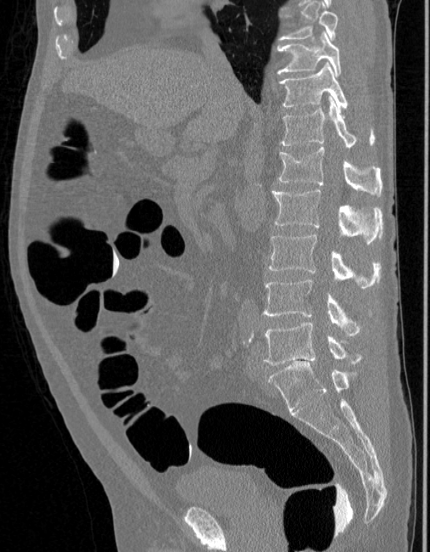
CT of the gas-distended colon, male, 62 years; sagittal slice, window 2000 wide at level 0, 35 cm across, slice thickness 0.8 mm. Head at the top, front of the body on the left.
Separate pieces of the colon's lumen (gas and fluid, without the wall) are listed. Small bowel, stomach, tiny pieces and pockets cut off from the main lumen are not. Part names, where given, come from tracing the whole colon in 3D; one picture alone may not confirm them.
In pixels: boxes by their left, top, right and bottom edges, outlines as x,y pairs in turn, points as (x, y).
The fluid lies against the posterior wall of the bowel, so the patient is supine (face up).
The plane lies 1 cm right of the midline. 9 separate pieces of colon lumen.
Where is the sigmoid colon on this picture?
(l=98, t=355, r=137, b=388), 2.5 cm wide, gas only; (l=102, t=337, r=124, b=353), 1.2 cm wide, gas-filled, no fluid; outline (128,390,131,390,132,393,127,394,125,397,118,400,111,406,107,406,102,399,102,395,104,394,122,393,127,392), 1.0 cm wide, gas only; outline (137,394,143,395,143,403,146,404,142,409,135,412,125,423,125,419,132,415,133,413,127,412,126,414,120,416,115,414,114,411,124,402,133,398), 1.2 cm wide, no fluid; outline (152,407,161,411,164,419,174,417,183,430,187,443,192,446,190,459,181,465,169,465,163,471,156,470,150,461,145,460,126,432), 3.8 cm wide, under 5% fluid, tagged (570 HU), up to 4 mm deep, fluid at (l=188, t=445, r=192, b=459).
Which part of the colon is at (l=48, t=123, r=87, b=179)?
Transverse colon running into the hepatic flexure, 2.2 cm wide, filled with gas.
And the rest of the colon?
Transverse colon, outline (62,220,76,220,86,230,103,232,105,242,118,259,115,275,89,282,67,304,55,303,38,290,28,262,28,247,33,242,49,244,61,259,70,256,71,249,52,237,53,227), 3.6 cm wide, under 5% fluid, tagged bright, near 890 HU, up to 6 mm deep, fluid at (l=112, t=253, r=118, b=274).
Rectum near the sigmoid colon, outline (222,404,253,406,283,419,323,455,332,477,328,482,282,487,268,476,263,466,213,459,199,448,199,423,205,411), 4.9 cm wide, gas only.
Rectum, (l=284, t=484, r=353, b=551), 4.6 cm wide, about 20% fluid, tagged bright, near 790 HU, up to 18 mm deep, fluid at (l=332, t=484, r=353, b=538).